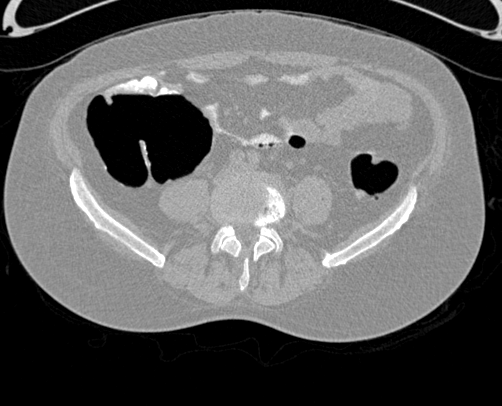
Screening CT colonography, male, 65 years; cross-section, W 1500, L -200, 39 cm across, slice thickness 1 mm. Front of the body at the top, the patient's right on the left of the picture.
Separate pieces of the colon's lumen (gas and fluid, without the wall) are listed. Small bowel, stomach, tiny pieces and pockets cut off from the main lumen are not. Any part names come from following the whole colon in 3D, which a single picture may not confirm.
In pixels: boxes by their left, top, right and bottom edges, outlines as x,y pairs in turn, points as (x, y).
The fluid lies against the anterior wall of the bowel, so the patient is prone (face down).
Height: about 1 cm below the iliac crests. The open lumen of the colon shows in 2 places.
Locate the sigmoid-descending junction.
On the patient's left, (l=351, t=154, r=397, b=194), 2.1 cm wide, no fluid.
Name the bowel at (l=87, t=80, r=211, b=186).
Cecum near the ascending colon, 5.0 cm wide, about 10% fluid, tagged bright, near 470 HU, up to 14 mm deep, fluid at (l=105, t=80, r=181, b=97).